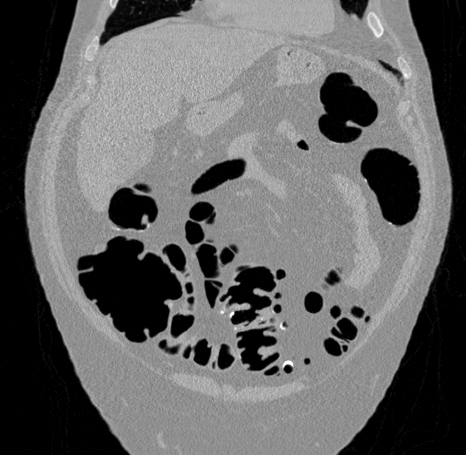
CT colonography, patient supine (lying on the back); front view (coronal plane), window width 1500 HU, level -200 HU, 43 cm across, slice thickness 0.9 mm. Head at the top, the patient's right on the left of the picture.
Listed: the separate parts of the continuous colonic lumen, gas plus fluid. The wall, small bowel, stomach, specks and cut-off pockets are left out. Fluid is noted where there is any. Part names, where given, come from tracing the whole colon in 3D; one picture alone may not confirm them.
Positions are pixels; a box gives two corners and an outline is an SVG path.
The open lumen of the colon shows in 12 places.
1. Cecum, on the patient's right: outline M119 236L125 241L142 243V250L136 255L139 261L149 253L159 257L181 291L177 298L162 302L168 309L165 328L152 336L147 327L143 328L145 339L139 342L130 340L124 330L115 326L111 313L104 314L97 299H90L79 281L80 274L94 269L92 265L79 269V259L103 253L108 242Z; 5.8 cm wide.
2. Transverse colon, on the patient's right: x1=109 y1=188 x2=156 y2=228; 3.1 cm wide.
3. Sigmoid colon, near the midline: outline M260 267L268 269L275 284L270 290L255 287L252 289V293L260 297L266 296L270 303L261 308H256L254 313L257 315L250 321L246 319L234 323L231 320L235 312L241 311L242 313L244 310L250 309L251 304L247 301L229 303L232 298L231 294H228L222 301L220 299L227 294L231 287L238 286L241 283L235 279L243 270Z; 1.9 cm wide; gas-filled; some tagged residue lies along the wall.
4. Sigmoid colon, near the midline: outline M266 328L262 331V335L273 337L275 342L267 345L261 344L257 348L256 353L261 356V361L276 353L278 356L261 369H250L251 365L248 362H243L241 356L242 352L246 348L244 346H238V342L243 338V336L237 334L251 329Z; 1.8 cm wide.
5. Sigmoid colon, on the patient's left: x1=265 y1=367 x2=277 y2=374; 0.5 cm wide.
6. Sigmoid colon, on the patient's left: x1=277 y1=269 x2=284 y2=278; 0.7 cm wide.
7. Descending colon running into the splenic flexure, on the patient's left: x1=319 y1=73 x2=376 y2=142; 3.4 cm wide.
8. Sigmoid colon, on the patient's left: x1=325 y1=338 x2=340 y2=355; 1.1 cm wide.
9. Sigmoid colon, on the patient's left: x1=331 y1=306 x2=339 y2=317; 0.8 cm wide.
10. Sigmoid colon, on the patient's left: outline M343 318H346L356 329L355 335L351 339L342 338L332 333L333 328L339 334L342 333L337 323Z; 1.3 cm wide.
11. Sigmoid colon, on the patient's left: x1=352 y1=308 x2=362 y2=316; 0.7 cm wide.
12. Descending colon, on the patient's left: x1=361 y1=149 x2=419 y2=224; 4.0 cm wide.